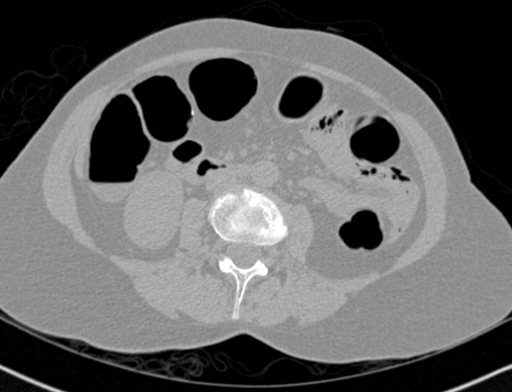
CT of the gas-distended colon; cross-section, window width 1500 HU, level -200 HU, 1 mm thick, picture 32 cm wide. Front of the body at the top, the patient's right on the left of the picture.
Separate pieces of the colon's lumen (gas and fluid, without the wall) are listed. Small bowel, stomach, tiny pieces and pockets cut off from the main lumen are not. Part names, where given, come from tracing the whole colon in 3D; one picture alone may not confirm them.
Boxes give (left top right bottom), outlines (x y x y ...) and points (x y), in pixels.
The fluid lies against the posterior wall of the bowel, so the patient is supine.
The slice lies about 4 cm above the top of the iliac crests. Colon lumen: 5 pieces.
| Part | Side | Place | Width | Content |
| --- | --- | --- | --- | --- |
| hepatic flexure | on the patient's right | (89 95 149 203) | 3.4 cm | 15% of it is fluid, not tagged, about 10 HU, up to 15 mm deep, fluid at (89 180 131 203) |
| transverse colon near the hepatic flexure | on the patient's right | (133 76 190 141) | 2.9 cm | gas-filled, no fluid |
| transverse colon | near the midline | (189 59 256 120) | 3.5 cm | gas-filled, no fluid |
| descending colon | on the patient's left | (340 211 381 248) | 1.9 cm | gas only |
| transverse colon | on the patient's left | (351 118 398 162) | 2.4 cm | gas only |